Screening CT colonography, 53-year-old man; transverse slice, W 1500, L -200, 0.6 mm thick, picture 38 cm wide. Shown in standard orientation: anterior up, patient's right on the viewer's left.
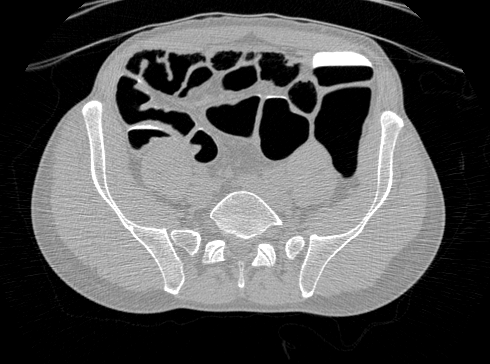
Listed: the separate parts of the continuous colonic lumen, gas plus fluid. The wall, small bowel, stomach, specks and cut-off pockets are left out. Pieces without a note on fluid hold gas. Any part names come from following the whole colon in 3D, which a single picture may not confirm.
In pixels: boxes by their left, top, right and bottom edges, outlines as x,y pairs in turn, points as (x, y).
Position: prone, as the fluid layers on the front side.
Level: about 5 cm below the top of the iliac crests. 4 separate pieces of colon lumen.
1. Colon, near the midline: outline (255,96,259,99,253,126,250,134,247,136,226,132,216,127,208,119,206,113,209,108,217,108,222,105,233,106); 2.3 cm wide.
2. Colon, on the patient's left: (l=259, t=95, r=308, b=159); 3.4 cm wide.
3. Colon, on the patient's left: (l=313, t=51, r=372, b=85); 2.5 cm wide; 50% of it is fluid, contrast-tagged, about 950 HU, up to 14 mm deep, fluid at (l=313, t=51, r=371, b=68).
4. Colon, on the patient's left: (l=315, t=88, r=370, b=176); 3.6 cm wide.